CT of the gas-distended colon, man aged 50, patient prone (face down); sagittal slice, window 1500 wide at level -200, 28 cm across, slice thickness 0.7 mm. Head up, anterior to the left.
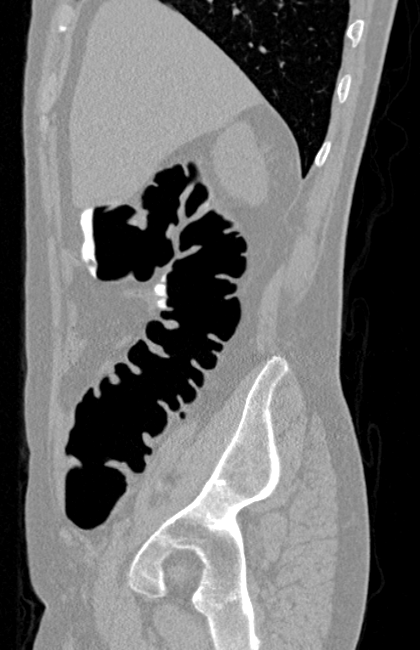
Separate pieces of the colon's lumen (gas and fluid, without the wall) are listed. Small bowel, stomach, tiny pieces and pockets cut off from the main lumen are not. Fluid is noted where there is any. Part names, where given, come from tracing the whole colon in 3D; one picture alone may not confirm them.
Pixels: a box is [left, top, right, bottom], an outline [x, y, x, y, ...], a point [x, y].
The plane lies 9 cm right of the midline. 3 separate pieces of colon lumen.
1. Stretch from the ascending colon to the cecum: outline [209, 211, 229, 222, 224, 234, 237, 232, 245, 243, 241, 274, 213, 276, 234, 284, 223, 298, 237, 299, 239, 319, 226, 340, 206, 334, 221, 345, 210, 351, 213, 367, 190, 358, 202, 375, 201, 385, 186, 379, 195, 391, 192, 400, 185, 402, 178, 393, 175, 410, 156, 400, 166, 422, 155, 435, 141, 433, 150, 448, 141, 472, 115, 458, 103, 463, 124, 476, 124, 491, 101, 523, 81, 528, 66, 512, 66, 479, 83, 464, 66, 452, 68, 440, 50, 438, 69, 434, 76, 420, 53, 416, 75, 414, 90, 389, 99, 399, 104, 378, 118, 385, 118, 363, 141, 374, 128, 357, 139, 340, 152, 354, 170, 357, 146, 332, 152, 321, 169, 330, 180, 326, 161, 315, 174, 307, 161, 308, 163, 296, 154, 289, 176, 260, 202, 247, 195, 243, 181, 250, 180, 234]; 4.1 cm wide; a little fluid, tagged (550 HU), up to 10 mm deep, fluid at [154, 276, 168, 308], [53, 413, 75, 421] and [50, 434, 69, 440].
2. Transverse colon running into the right colic (hepatic) flexure: outline [189, 164, 194, 166, 195, 176, 178, 196, 177, 223, 171, 221, 164, 231, 173, 251, 167, 263, 155, 265, 150, 277, 143, 281, 132, 270, 110, 280, 92, 275, 82, 257, 83, 211, 105, 207, 102, 212, 106, 213, 127, 205, 134, 212, 125, 223, 144, 231, 149, 214, 143, 207, 146, 188, 157, 187, 156, 175, 176, 165, 188, 177]; 3.7 cm wide; about 10% fluid, tagged (670 HU), up to 11 mm deep, fluid at [81, 208, 97, 276].
3. Right colic (hepatic) flexure: outline [197, 183, 200, 183, 204, 186, 207, 196, 198, 205, 194, 212, 188, 216, 186, 214, 186, 202]; 0.9 cm wide.